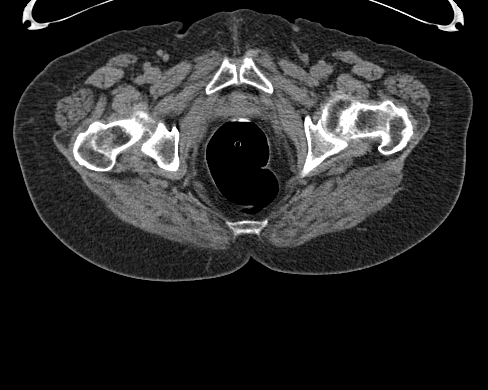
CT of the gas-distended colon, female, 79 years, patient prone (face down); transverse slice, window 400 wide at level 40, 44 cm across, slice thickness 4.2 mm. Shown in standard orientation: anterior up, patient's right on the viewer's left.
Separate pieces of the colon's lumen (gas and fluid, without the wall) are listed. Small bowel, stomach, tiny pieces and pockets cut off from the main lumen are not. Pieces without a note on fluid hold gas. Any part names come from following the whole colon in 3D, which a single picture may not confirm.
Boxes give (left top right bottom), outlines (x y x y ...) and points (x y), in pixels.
Height: about 14 cm below the top of the iliac crests. The open lumen of the colon shows in one place.
| Part | Side | Place | Width |
| --- | --- | --- | --- |
| rectum | near the midline | (207 123 276 206) | 5.0 cm |